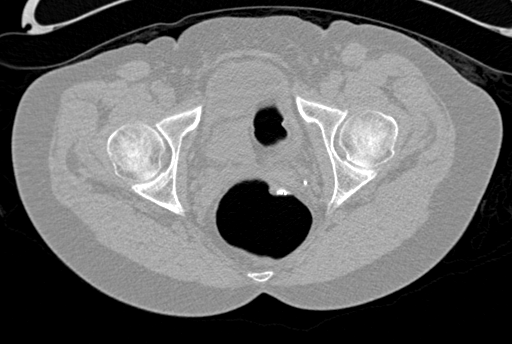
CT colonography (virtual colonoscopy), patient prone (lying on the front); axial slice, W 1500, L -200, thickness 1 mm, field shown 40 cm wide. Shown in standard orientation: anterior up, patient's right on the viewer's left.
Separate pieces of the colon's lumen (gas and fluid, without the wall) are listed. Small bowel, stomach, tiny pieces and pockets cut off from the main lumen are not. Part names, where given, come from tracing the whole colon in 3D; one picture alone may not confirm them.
Positions are pixels; a box gives two corners and an outline is an SVG path.
Level: about 15 cm below the iliac crests. 2 separate pieces of colon lumen.
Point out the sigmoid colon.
Near the midline, x1=254 y1=108 x2=285 y2=144, 2.0 cm wide, gas only.
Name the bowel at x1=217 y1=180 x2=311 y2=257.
Rectum, 4.8 cm wide, gas-filled; some tagged residue lies along the wall.